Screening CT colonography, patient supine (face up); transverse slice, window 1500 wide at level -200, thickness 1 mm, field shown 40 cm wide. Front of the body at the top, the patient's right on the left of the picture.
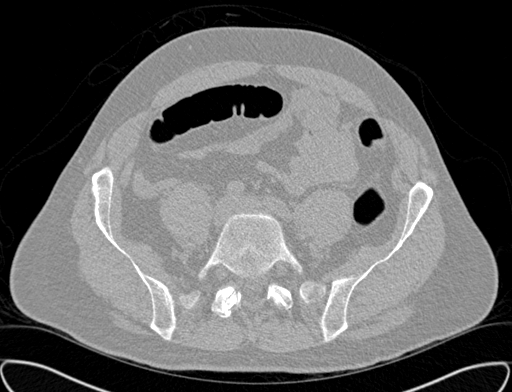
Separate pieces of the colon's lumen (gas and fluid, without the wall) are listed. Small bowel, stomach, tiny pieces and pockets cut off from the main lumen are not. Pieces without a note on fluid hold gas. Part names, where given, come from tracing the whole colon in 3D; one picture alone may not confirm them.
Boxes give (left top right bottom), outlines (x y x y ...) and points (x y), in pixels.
The slice lies about 4 cm below the top of the iliac crests. The open lumen of the colon shows in 3 places.
1. Sigmoid colon, on the patient's right: outline (235 85 266 87 278 93 281 97 280 109 270 116 261 112 255 117 246 116 245 105 241 102 239 114 233 104 228 117 191 126 164 141 152 138 154 122 163 122 163 112 168 108 208 89); 2.5 cm wide.
2. Sigmoid-descending junction, on the patient's left: (354 190 383 223); 1.9 cm wide.
3. Sigmoid colon, on the patient's left: (359 119 381 145); 1.4 cm wide.